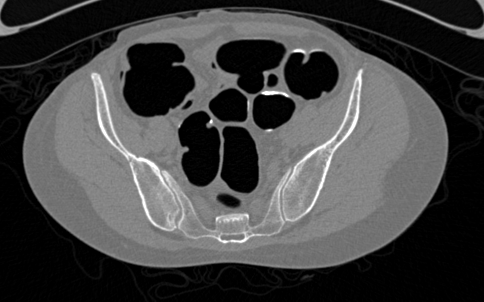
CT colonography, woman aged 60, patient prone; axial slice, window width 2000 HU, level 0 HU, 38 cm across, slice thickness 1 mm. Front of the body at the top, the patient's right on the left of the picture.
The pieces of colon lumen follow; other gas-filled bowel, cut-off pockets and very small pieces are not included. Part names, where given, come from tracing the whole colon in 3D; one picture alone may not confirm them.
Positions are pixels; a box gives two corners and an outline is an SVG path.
Height: about 7 cm below the top of the iliac crests. 9 separate pieces of colon lumen.
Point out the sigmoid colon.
On the patient's right, x1=179 y1=111 x2=219 y2=185, 2.7 cm wide, gas-filled, no fluid; near the midline, x1=209 y1=89 x2=246 y2=120, 2.5 cm wide, filled with gas; near the midline, x1=221 y1=127 x2=257 y2=192, 2.8 cm wide, gas-filled, no fluid; on the patient's left, x1=253 y1=95 x2=294 y2=128, 2.5 cm wide, gas, with bright residue at its wall.
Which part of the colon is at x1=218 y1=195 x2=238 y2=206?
Upper rectum or lowest sigmoid colon, 0.7 cm wide, filled with gas.
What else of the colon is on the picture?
Cecum, on the patient's right, x1=124 y1=43 x2=193 y2=115, 4.2 cm wide, filled with gas.
Transverse colon, near the midline, outline M242 40L273 41L284 48L278 64L261 72L263 85L253 93L239 86L240 75L237 72L223 69L217 61V53L223 45Z, 2.9 cm wide, filled with gas.
Transverse colon, on the patient's left, x1=268 y1=75 x2=276 y2=85, 0.7 cm wide, no fluid.
Junction of the sigmoid and descending colon, on the patient's left, x1=285 y1=48 x2=337 y2=98, 2.7 cm wide, a little fluid, tagged bright, near 920 HU, up to 5 mm deep, fluid at x1=294 y1=48 x2=305 y2=53.
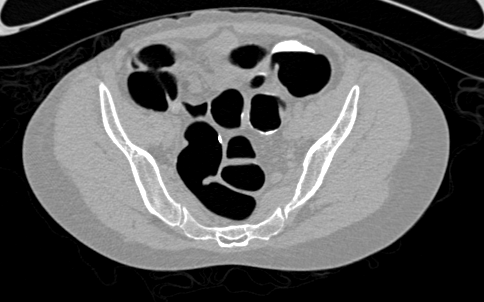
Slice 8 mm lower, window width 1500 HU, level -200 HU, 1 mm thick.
The open lumen of the colon shows in 10 places.
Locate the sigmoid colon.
Sigmoid colon near the rectum, near the midline, outline M196 122L209 125L216 132L221 146V158L215 174L205 176L201 184L217 183L252 197L254 206L244 218L234 219L212 211L180 176L177 170L178 156L189 144L185 132Z, 2.9 cm wide, gas-filled, no fluid; near the midline, x1=211 y1=89 x2=242 y2=127, 2.3 cm wide, no fluid; near the midline, x1=221 y1=164 x2=263 y2=190, 2.0 cm wide, no fluid; near the midline, x1=227 y1=136 x2=254 y2=157, 1.6 cm wide, gas only; on the patient's left, x1=250 y1=94 x2=280 y2=130, 2.1 cm wide, gas, with bright residue at its wall.
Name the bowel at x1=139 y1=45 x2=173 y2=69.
Cecum, 1.7 cm wide, gas-filled, no fluid.
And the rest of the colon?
Cecum, on the patient's right, x1=128 y1=71 x2=176 y2=110, 2.4 cm wide, gas-filled, no fluid.
Transverse colon, near the midline, x1=231 y1=45 x2=264 y2=67, 1.6 cm wide, no fluid.
Transverse colon, near the midline, x1=252 y1=76 x2=263 y2=86, 0.6 cm wide, gas-filled, no fluid.
Junction of the sigmoid and descending colon, on the patient's left, x1=272 y1=41 x2=330 y2=96, 3.4 cm wide, 15% of it is fluid, tagged bright, near 1210 HU, up to 10 mm deep, fluid at x1=274 y1=41 x2=313 y2=53.
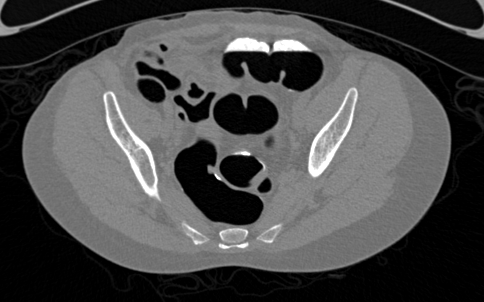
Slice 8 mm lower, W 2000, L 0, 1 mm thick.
Colon lumen: 6 pieces.
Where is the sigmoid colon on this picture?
Sigmoid colon near the rectum, near the midline, outline M199 141H205L214 148V164L206 165L208 174L230 189L249 193L261 201L262 208L255 220L244 224L212 220L185 192L175 173V161L180 152Z, 2.8 cm wide, no fluid; near the midline, x1=214 y1=94 x2=277 y2=133, 2.4 cm wide, gas only; near the midline, x1=220 y1=156 x2=261 y2=186, 2.3 cm wide, gas-filled; some tagged residue lies along the wall; on the patient's left, x1=223 y1=38 x2=322 y2=90, 2.8 cm wide, fluid fills about 25%, tagged bright, near 1200 HU, up to 14 mm deep, fluid at x1=225 y1=38 x2=310 y2=55; on the patient's left, x1=258 y1=179 x2=270 y2=191, 0.7 cm wide, filled with gas.
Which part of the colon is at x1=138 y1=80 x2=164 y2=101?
Cecum, 1.4 cm wide, no fluid.